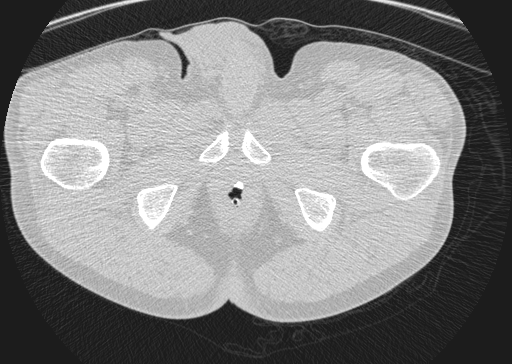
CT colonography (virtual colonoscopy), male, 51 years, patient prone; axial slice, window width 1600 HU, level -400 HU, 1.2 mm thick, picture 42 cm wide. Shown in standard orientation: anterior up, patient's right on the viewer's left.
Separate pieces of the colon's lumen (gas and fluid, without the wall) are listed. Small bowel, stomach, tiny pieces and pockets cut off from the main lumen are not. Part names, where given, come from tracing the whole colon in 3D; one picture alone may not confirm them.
Pixels: a box is [left, top, right, bottom], an outline [x, y, x, y, ...], a point [x, y].
Height: about 20 cm below the iliac crests. The open lumen of the colon shows in one place.
| Part | Side | Place | Width | Content |
| --- | --- | --- | --- | --- |
| rectum | near the midline | [229, 188, 240, 197] | 0.6 cm | gas, with bright residue at its wall |